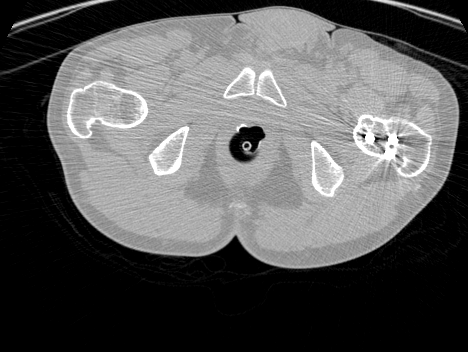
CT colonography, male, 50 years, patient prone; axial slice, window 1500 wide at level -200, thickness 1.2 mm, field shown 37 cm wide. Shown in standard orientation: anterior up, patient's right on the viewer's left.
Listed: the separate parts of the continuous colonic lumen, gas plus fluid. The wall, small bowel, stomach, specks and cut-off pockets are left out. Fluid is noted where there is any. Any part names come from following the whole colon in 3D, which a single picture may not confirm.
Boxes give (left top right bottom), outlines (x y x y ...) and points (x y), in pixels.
The slice lies about 17 cm below the iliac crests. The open lumen of the colon shows in one place.
| Part | Side | Place | Width | Content |
| --- | --- | --- | --- | --- |
| rectum | near the midline | outline (252 127 259 127 264 135 258 140 256 147 253 151 250 150 252 144 249 140 241 140 239 142 241 144 238 145 241 147 241 151 247 157 250 157 246 160 238 159 232 154 230 150 231 141 234 138 234 136 240 133 241 128) | 1.1 cm | gas-filled; some tagged residue lies along the wall |